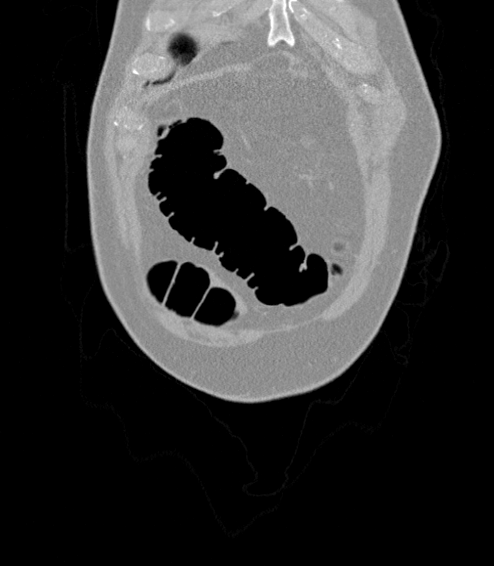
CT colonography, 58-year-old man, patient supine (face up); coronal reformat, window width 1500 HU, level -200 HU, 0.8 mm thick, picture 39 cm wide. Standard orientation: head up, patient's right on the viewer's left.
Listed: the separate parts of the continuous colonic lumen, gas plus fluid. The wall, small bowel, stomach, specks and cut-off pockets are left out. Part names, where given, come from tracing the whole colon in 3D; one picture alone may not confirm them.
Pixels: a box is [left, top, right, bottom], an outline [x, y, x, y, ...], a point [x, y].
The open lumen of the colon shows in 4 places.
1. Cecum, on the patient's right: outline [170, 261, 173, 261, 176, 264, 169, 280, 169, 284, 162, 300, 160, 301, 151, 291, 148, 281, 148, 273, 155, 265]; 1.7 cm wide; filled with gas.
2. Transverse colon near the right colic (hepatic) flexure, across the midline: outline [191, 118, 209, 122, 222, 137, 212, 152, 225, 165, 212, 177, 235, 171, 262, 194, 264, 211, 274, 208, 289, 221, 296, 242, 288, 250, 299, 246, 304, 253, 298, 271, 308, 268, 309, 255, 319, 256, 327, 272, 324, 291, 290, 305, 262, 302, 255, 293, 259, 287, 248, 285, 255, 273, 242, 277, 238, 267, 226, 268, 216, 240, 207, 249, 194, 244, 194, 235, 188, 241, 172, 227, 175, 212, 161, 210, 167, 197, 158, 199, 161, 191, 151, 191, 150, 167, 162, 156, 156, 154, 158, 141, 170, 126]; 5.0 cm wide; filled with gas.
3. Cecum, on the patient's right: outline [187, 262, 207, 273, 208, 285, 191, 314, 182, 315, 169, 308, 166, 302, 181, 266]; 2.5 cm wide; filled with gas.
4. Cecum, near the midline: [195, 288, 234, 324]; 2.4 cm wide; filled with gas.